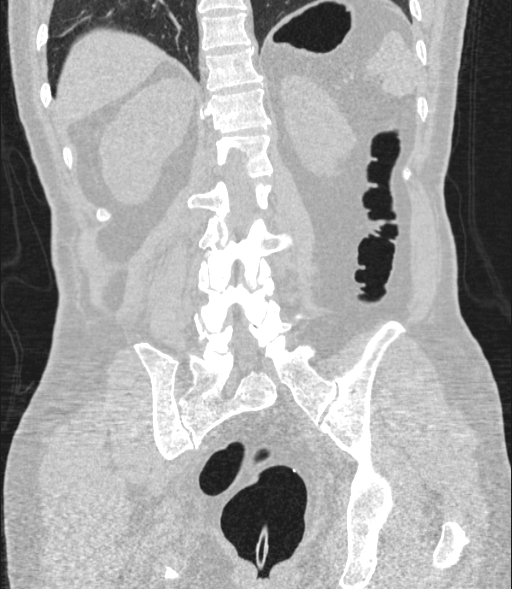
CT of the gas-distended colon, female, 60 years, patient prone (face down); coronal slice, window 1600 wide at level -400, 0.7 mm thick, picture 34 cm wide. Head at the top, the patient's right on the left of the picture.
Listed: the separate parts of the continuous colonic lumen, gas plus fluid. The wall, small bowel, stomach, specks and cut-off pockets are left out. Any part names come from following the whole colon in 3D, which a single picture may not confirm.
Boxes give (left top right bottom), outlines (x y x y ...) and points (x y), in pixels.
Colon lumen: 4 pieces.
Upper rectum or lowest sigmoid colon, near the midline, at outline (232 443 240 443 243 449 238 469 232 481 226 488 216 494 204 492 200 486 201 472 213 454 219 450 226 449): 2.0 cm wide, no fluid. Rectum at outline (275 466 288 467 304 484 303 531 289 557 273 564 268 575 262 577 258 573 263 570 269 551 267 524 261 526 255 543 255 564 239 555 225 536 221 518 225 506 239 491 257 483 263 471): 3.6 cm wide, gas only. Descending colon, on the patient's left, at outline (385 224 395 225 397 232 387 240 393 245 390 269 386 281 382 285 384 293 374 300 368 300 360 297 366 293 361 288 364 288 366 283 357 281 355 277 358 270 366 269 364 264 359 263 359 246 364 238 368 238 370 235 380 237 381 235 377 231 380 232): 2.2 cm wide, gas-filled, no fluid. Descending colon, on the patient's left, at outline (387 132 394 132 395 138 398 140 397 156 393 161 387 181 391 198 390 211 394 217 374 219 369 217 368 213 371 210 364 205 363 198 370 189 379 187 377 182 369 180 368 167 372 161 378 160 377 157 372 156 373 139 377 135): 1.7 cm wide, no fluid.